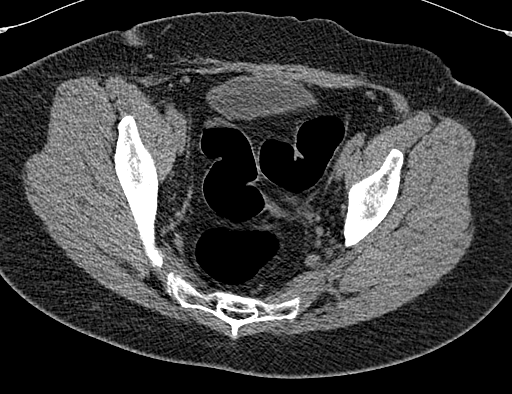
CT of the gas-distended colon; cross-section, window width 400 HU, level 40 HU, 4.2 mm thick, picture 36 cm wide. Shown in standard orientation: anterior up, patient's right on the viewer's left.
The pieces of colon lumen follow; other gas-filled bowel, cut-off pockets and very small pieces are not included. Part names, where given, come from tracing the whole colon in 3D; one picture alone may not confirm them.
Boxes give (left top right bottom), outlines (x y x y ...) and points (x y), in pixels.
The fluid lies against the front wall of the bowel, so the patient is prone.
Height: about 9 cm below the iliac crests. Colon lumen: 3 pieces.
Sigmoid colon near the rectum, near the midline, at (197 231 271 282): 3.3 cm wide, no fluid. Sigmoid colon, near the midline, at (202 118 262 217): 2.7 cm wide, 5% of it is fluid, untagged (10 HU), up to 9 mm deep, fluid at (204 118 234 130). Sigmoid colon, on the patient's left, at outline (324 118 336 120 341 125 341 136 313 183 301 189 292 189 266 175 261 165 261 152 267 142 290 146 292 161 297 163 299 159 305 162 306 157 298 148 299 131 305 123): 2.6 cm wide, no fluid.
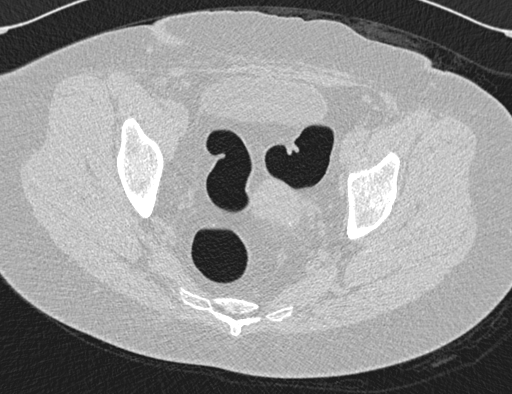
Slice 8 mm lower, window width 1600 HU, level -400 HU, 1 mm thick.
Colon lumen: 3 pieces.
Upper rectum or lowest sigmoid colon, near the midline, at (192 230 246 282): 3.5 cm wide, filled with gas. Sigmoid colon, near the midline, at (207 131 250 210): 2.6 cm wide, gas-filled, no fluid. Sigmoid colon, on the patient's left, at outline (311 126 325 127 331 131 332 143 328 163 317 182 294 187 269 171 266 154 274 146 283 146 289 156 293 151 298 153 300 149 295 141): 2.4 cm wide, no fluid.
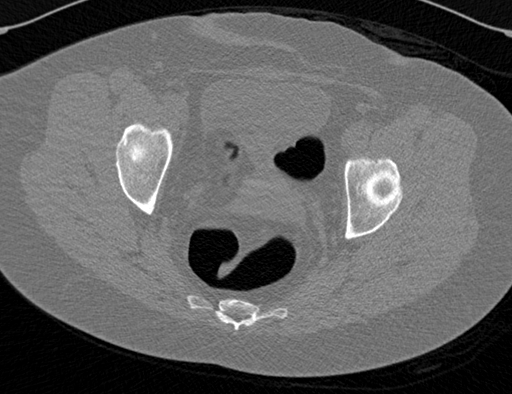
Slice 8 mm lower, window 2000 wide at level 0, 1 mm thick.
Colon lumen: 2 pieces.
Rectum near the sigmoid colon, near the midline, at (189 230 294 289): 2.6 cm wide, gas only. Sigmoid colon, on the patient's left, at (274 138 323 178): 2.4 cm wide, gas only.